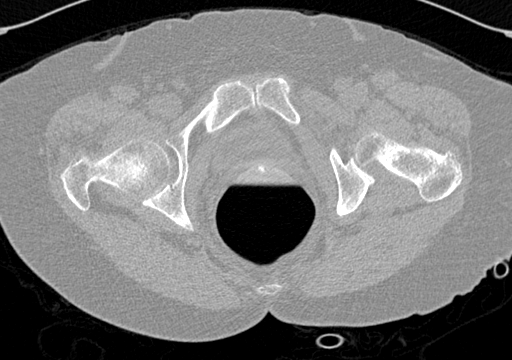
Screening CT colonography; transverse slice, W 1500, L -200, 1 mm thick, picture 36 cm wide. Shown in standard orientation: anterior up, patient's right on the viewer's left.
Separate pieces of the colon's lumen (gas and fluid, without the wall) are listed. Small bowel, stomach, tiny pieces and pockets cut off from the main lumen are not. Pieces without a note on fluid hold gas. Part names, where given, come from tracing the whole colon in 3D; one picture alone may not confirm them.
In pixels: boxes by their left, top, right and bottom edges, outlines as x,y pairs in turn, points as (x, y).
The fluid lies against the front wall of the bowel, so the patient is prone (face down).
Level: about 13 cm below the top of the iliac crests. Colon lumen: one piece.
1. Rectum, near the midline: (l=216, t=167, r=314, b=263); 5.8 cm wide; fluid fills about 15%, about 140 HU, up to 14 mm deep, fluid at (l=236, t=167, r=299, b=186).